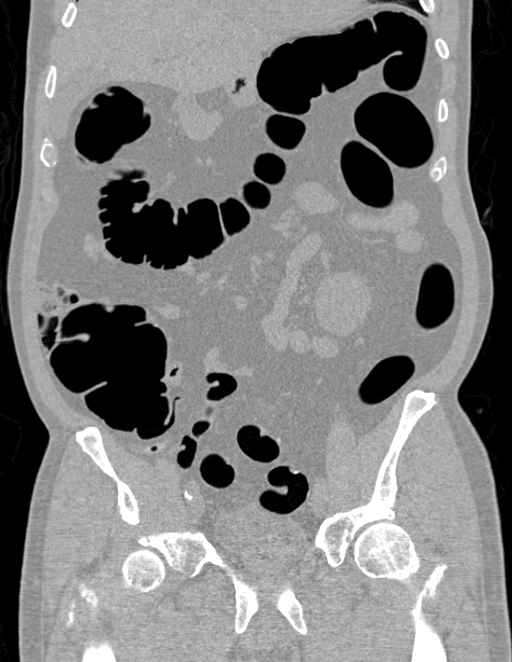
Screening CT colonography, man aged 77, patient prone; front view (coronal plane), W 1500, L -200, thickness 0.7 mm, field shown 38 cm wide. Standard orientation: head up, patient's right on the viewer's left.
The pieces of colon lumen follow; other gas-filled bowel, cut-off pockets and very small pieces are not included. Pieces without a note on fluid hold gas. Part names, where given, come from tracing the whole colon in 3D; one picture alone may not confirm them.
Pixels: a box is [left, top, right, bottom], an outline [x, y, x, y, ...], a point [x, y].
The open lumen of the colon shows in 15 places.
1. Colonic loop, on the patient's right: [51, 304, 173, 438]; 4.9 cm wide.
2. Colonic loop, on the patient's right: outline [112, 87, 121, 87, 140, 100, 142, 118, 148, 115, 149, 124, 135, 139, 122, 143, 109, 159, 98, 162, 90, 160, 78, 150, 76, 132, 83, 113, 99, 106, 94, 100, 99, 94, 108, 97, 115, 94, 110, 91]; 3.5 cm wide.
3. Colonic loop, on the patient's right: outline [134, 171, 140, 176, 129, 180, 145, 181, 148, 189, 143, 201, 132, 204, 133, 213, 162, 199, 169, 204, 171, 221, 176, 225, 180, 208, 187, 215, 189, 204, 207, 198, 216, 206, 222, 241, 206, 255, 188, 255, 183, 263, 167, 269, 163, 263, 159, 267, 152, 265, 146, 253, 138, 263, 114, 256, 106, 247, 111, 237, 104, 237, 103, 232, 111, 222, 100, 218, 107, 208, 99, 206, 101, 199, 109, 195, 101, 191, 111, 181, 121, 180]; 3.4 cm wide.
4. Colonic loop, near the midline: [200, 455, 233, 486]; 1.9 cm wide.
5. Colonic loop, near the midline: [220, 198, 248, 234]; 1.9 cm wide.
6. Colonic loop, near the midline: [238, 426, 278, 462]; 1.8 cm wide.
7. Colonic loop, near the midline: [244, 182, 269, 207]; 1.7 cm wide.
8. Colonic loop, near the midline: [254, 153, 284, 183]; 2.1 cm wide.
9. Colonic loop, on the patient's left: outline [381, 12, 403, 13, 424, 29, 421, 67, 411, 87, 397, 90, 384, 78, 386, 61, 403, 54, 395, 50, 360, 68, 352, 81, 334, 91, 322, 82, 320, 93, 308, 100, 309, 107, 302, 113, 278, 110, 260, 96, 257, 77, 261, 65, 279, 46, 305, 37, 339, 35, 365, 19, 375, 33, 374, 16]; 4.3 cm wide.
10. Colonic loop, on the patient's left: outline [278, 467, 287, 467, 292, 474, 302, 474, 307, 483, 304, 499, 298, 506, 288, 512, 270, 510, 264, 507, 260, 500, 262, 494, 268, 491, 283, 496, 288, 493, 289, 488, 285, 483, 275, 485, 269, 481, 269, 473]; 1.4 cm wide.
11. Colonic loop, on the patient's left: [267, 114, 304, 148]; 2.2 cm wide.
12. Colonic loop, on the patient's left: [341, 141, 392, 206]; 3.2 cm wide.
13. Colonic loop, on the patient's left: [355, 93, 432, 166]; 4.1 cm wide.
14. Colonic loop, on the patient's left: outline [399, 356, 407, 357, 413, 364, 413, 370, 408, 379, 393, 393, 379, 401, 367, 402, 362, 399, 360, 394, 361, 385, 377, 364, 387, 358]; 2.4 cm wide.
15. Colonic loop, on the patient's left: [417, 265, 453, 327]; 2.6 cm wide.